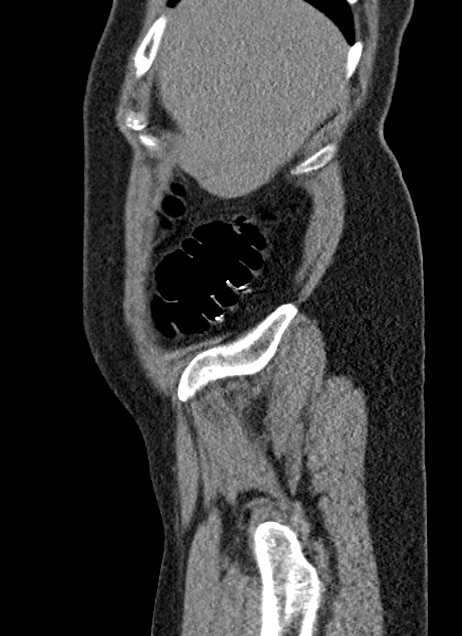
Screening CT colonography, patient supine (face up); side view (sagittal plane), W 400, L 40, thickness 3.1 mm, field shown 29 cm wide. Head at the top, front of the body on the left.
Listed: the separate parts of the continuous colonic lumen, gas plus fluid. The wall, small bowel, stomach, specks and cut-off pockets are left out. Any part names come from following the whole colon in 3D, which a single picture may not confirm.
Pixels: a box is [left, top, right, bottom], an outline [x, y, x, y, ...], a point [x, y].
The plane lies 12 cm right of the midline. 2 separate pieces of colon lumen.
Ascending colon near the cecum at outline [215, 225, 230, 228, 240, 237, 247, 233, 256, 235, 258, 242, 249, 240, 247, 246, 257, 253, 259, 263, 252, 266, 237, 256, 237, 263, 248, 271, 246, 281, 237, 286, 226, 278, 218, 291, 207, 294, 219, 313, 210, 318, 198, 309, 205, 327, 182, 329, 160, 311, 162, 305, 181, 302, 178, 297, 163, 295, 160, 269, 168, 257, 178, 252, 195, 260, 196, 256, 184, 244, 192, 239, 203, 247, 205, 243, 195, 234]: 2.6 cm wide, gas, with bright residue at its wall. Ascending colon near the cecum at [217, 288, 235, 304]: 0.8 cm wide, gas only.